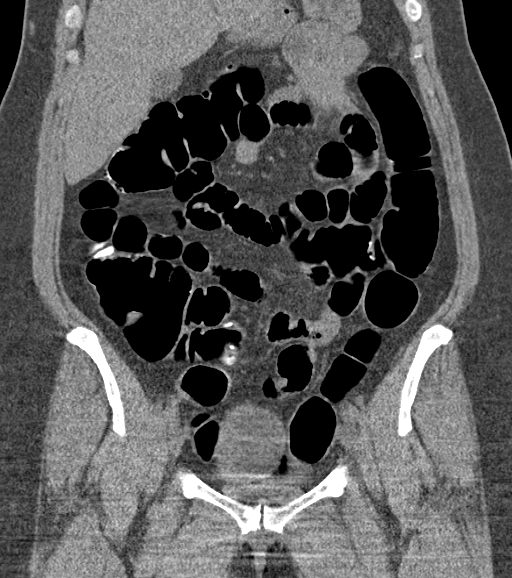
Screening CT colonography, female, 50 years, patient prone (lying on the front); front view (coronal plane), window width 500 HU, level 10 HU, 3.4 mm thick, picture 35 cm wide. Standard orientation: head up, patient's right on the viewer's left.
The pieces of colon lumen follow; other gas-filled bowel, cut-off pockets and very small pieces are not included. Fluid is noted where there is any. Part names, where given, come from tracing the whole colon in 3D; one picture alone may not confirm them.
Pixels: a box is [left, top, right, bottom], an outline [x, y, x, y, ...], a point [x, y].
Colon lumen: 13 pieces.
| Part | Side | Place | Width | Content |
| --- | --- | --- | --- | --- |
| stretch from the ascending colon to the cecum | on the patient's right | outline [142, 258, 148, 259, 149, 279, 157, 277, 158, 263, 163, 262, 168, 265, 166, 283, 171, 284, 179, 270, 190, 283, 177, 333, 170, 348, 159, 358, 138, 353, 126, 334, 147, 314, 132, 308, 115, 319, 106, 310, 98, 286, 87, 271, 90, 263, 95, 267, 127, 259, 135, 264] | 3.3 cm | gas |
| ascending colon | on the patient's right | [95, 248, 112, 257] | 0.5 cm | filled with fluid, tagged (600 HU) |
| transverse colon near the right colic (hepatic) flexure | on the patient's right | outline [233, 78, 234, 92, 241, 102, 235, 113, 237, 134, 232, 137, 224, 122, 217, 122, 225, 141, 217, 156, 192, 154, 188, 137, 182, 133, 180, 141, 187, 157, 182, 168, 176, 168, 163, 144, 158, 151, 161, 165, 172, 174, 167, 186, 133, 191, 113, 177, 112, 160, 120, 152, 137, 147, 125, 141, 141, 132, 158, 105, 171, 105, 182, 120, 185, 114, 178, 106, 180, 101, 199, 97, 209, 102, 214, 88] | 2.8 cm | gas-filled; some tagged residue lies along the wall |
| sigmoid colon | on the patient's right | [183, 366, 225, 403] | 2.2 cm | gas |
| cecum | on the patient's right | outline [196, 329, 199, 329, 196, 333, 200, 336, 204, 336, 208, 331, 221, 330, 235, 331, 238, 334, 238, 337, 237, 339, 223, 340, 219, 343, 219, 348, 217, 349, 216, 353, 214, 351, 213, 353, 204, 357, 201, 352, 199, 350, 198, 351, 196, 347, 194, 347, 192, 349, 191, 356, 190, 348, 192, 335] | 1.3 cm | gas |
| sigmoid colon | on the patient's right | [196, 422, 216, 456] | 1.3 cm | gas |
| transverse colon | near the midline | [242, 74, 261, 100] | 1.3 cm | gas |
| sigmoid colon | on the patient's left | [291, 398, 334, 460] | 2.8 cm | gas |
| transverse colon | on the patient's left | outline [348, 226, 368, 229, 365, 255, 373, 263, 372, 265, 363, 266, 358, 262, 343, 272, 337, 272, 326, 256, 311, 257, 308, 256, 306, 248, 300, 249, 302, 235, 305, 236, 303, 239, 307, 247, 314, 240, 317, 231, 329, 228, 340, 231] | 2.5 cm | gas |
| sigmoid colon | on the patient's left | outline [342, 356, 360, 364, 363, 370, 359, 373, 353, 383, 347, 386, 344, 390, 341, 390, 338, 397, 331, 398, 323, 392, 322, 388, 329, 372, 333, 369, 333, 365, 337, 359] | 1.8 cm | gas |
| sigmoid colon | on the patient's left | [346, 333, 377, 360] | 1.6 cm | gas |
| splenic flexure running into the transverse colon | on the patient's left | outline [378, 69, 390, 70, 402, 80, 418, 108, 427, 137, 428, 149, 412, 156, 426, 158, 427, 165, 408, 169, 430, 174, 437, 223, 429, 260, 414, 276, 397, 268, 382, 237, 385, 216, 391, 210, 397, 214, 402, 208, 394, 200, 394, 177, 409, 173, 396, 167, 411, 160, 389, 155, 381, 123, 362, 89, 362, 76] | 3.5 cm | almost all gas |
| sigmoid-descending junction | on the patient's left | [366, 272, 416, 326] | 3.2 cm | gas |